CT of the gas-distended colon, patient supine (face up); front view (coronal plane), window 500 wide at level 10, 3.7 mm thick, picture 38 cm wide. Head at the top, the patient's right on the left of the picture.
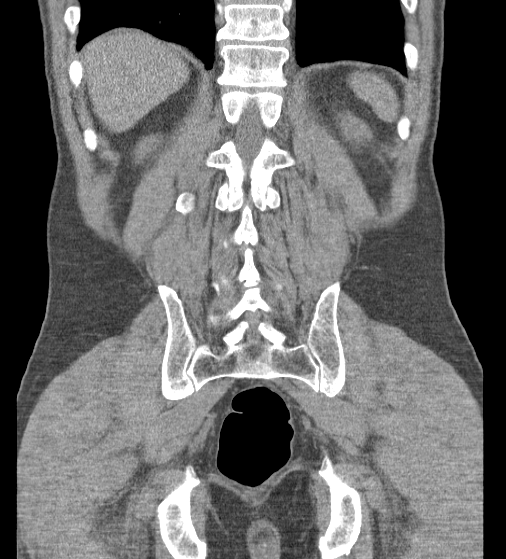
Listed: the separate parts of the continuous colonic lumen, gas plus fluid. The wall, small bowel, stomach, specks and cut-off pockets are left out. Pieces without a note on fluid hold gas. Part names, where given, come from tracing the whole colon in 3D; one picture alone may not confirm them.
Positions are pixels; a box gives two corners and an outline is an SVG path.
One piece of colon lumen.
1. Rectum, near the midline: x1=218 y1=389 x2=291 y2=485; 4.8 cm wide.